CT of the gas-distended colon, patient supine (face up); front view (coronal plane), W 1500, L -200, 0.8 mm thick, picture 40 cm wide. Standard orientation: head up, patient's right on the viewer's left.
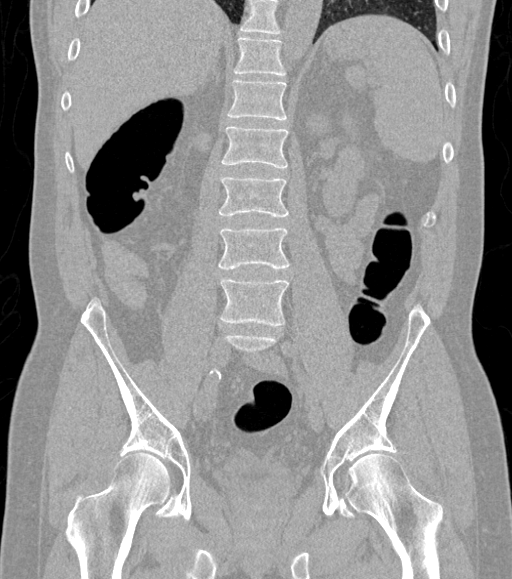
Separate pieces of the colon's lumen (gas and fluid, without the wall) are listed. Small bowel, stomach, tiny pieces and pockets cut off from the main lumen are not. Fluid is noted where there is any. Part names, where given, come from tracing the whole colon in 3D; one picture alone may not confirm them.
Boxes give (left top right bottom), outlines (x y x y ...) and points (x y), in pixels.
Colon lumen: 5 pieces.
1. Ascending colon near the right colic (hepatic) flexure, on the patient's right: outline (170 98 181 104 181 124 158 174 151 180 144 174 139 176 147 188 139 188 131 197 135 202 142 200 143 206 122 228 103 232 87 206 91 195 86 176 90 166 104 144 133 115); 4.3 cm wide.
2. Sigmoid colon near the rectum, near the midline: (235 381 291 430); 2.8 cm wide.
3. Sigmoid-descending junction, on the patient's left: (349 298 385 343); 2.5 cm wide.
4. Descending colon, on the patient's left: (363 230 411 298); 2.8 cm wide.
5. Descending colon, on the patient's left: (385 213 405 224); 0.9 cm wide.